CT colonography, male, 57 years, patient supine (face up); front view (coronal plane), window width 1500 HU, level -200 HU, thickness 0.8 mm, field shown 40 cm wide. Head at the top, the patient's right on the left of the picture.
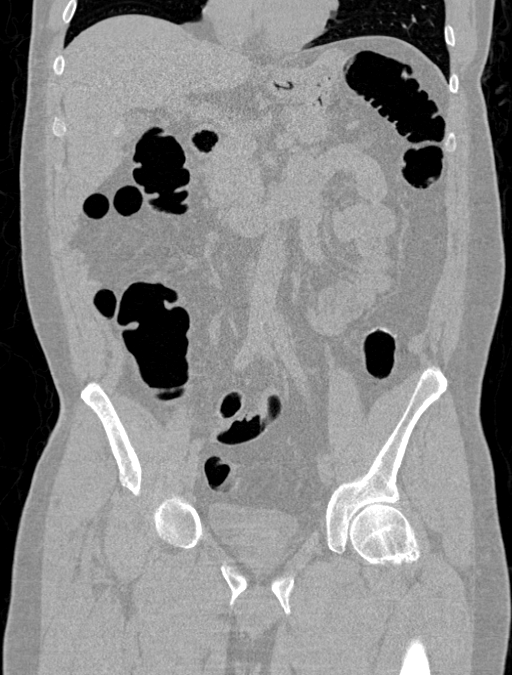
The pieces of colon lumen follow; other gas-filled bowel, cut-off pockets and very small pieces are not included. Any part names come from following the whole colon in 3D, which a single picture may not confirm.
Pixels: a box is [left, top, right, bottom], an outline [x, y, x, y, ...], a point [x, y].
7 separate pieces of colon lumen.
1. Colonic loop, on the patient's right: [118, 283, 188, 387]; 4.2 cm wide; no fluid.
2. Colonic loop, on the patient's right: [133, 128, 188, 213]; 3.3 cm wide; filled with gas.
3. Colonic loop, on the patient's right: [160, 390, 180, 398]; 0.4 cm wide; gas only.
4. Colonic loop, on the patient's right: outline [214, 457, 217, 458, 215, 462, 216, 466, 226, 465, 229, 469, 219, 485, 213, 486, 212, 488, 212, 484, 209, 483, 205, 470, 205, 464, 210, 458]; 1.4 cm wide; gas only.
5. Colonic loop, on the patient's left: outline [362, 51, 371, 51, 410, 68, 409, 73, 404, 67, 399, 76, 404, 81, 414, 79, 418, 84, 416, 90, 424, 91, 426, 99, 434, 103, 436, 111, 430, 118, 439, 116, 444, 123, 440, 140, 409, 140, 412, 132, 401, 134, 396, 125, 398, 121, 390, 121, 388, 114, 381, 115, 381, 105, 372, 105, 374, 97, 365, 99, 364, 94, 349, 85, 346, 75, 356, 55]; 3.4 cm wide; filled with gas.
6. Colonic loop, on the patient's left: [365, 332, 394, 377]; 2.2 cm wide; gas-filled; some tagged residue lies along the wall.
7. Colonic loop, on the patient's left: [403, 146, 442, 187]; 2.2 cm wide; no fluid.